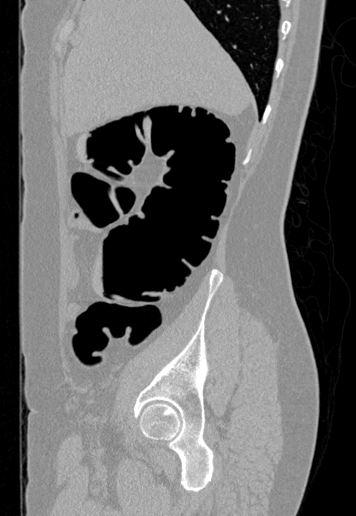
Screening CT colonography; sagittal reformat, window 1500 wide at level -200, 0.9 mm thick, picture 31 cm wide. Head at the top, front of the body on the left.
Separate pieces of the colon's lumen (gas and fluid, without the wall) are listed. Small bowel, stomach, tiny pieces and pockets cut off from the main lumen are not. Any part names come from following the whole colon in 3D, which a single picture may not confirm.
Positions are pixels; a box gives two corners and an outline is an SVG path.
Patient prone: fluid settles along the front wall.
The plane lies 9 cm right of the midline. 4 separate pieces of colon lumen.
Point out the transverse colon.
Outline M76 173L87 174L108 184L107 196L118 215L115 220L103 227H98L87 216L72 193L71 180Z, 2.8 cm wide, no fluid; stretch from the transverse colon to the cecum, outline M160 106H177L178 113L187 106L192 117L202 108L228 129L224 141L234 147V162L229 179L220 180L226 185L222 210L209 217L218 221L215 235L200 237L210 247L196 266L180 258L190 270L182 284L140 293L156 300L116 293L99 299L91 272L100 237L128 225L133 216L144 219L142 207L152 189L172 187L163 178L175 150L154 153L152 119L144 115L142 134L133 126L143 154L137 164L126 161L127 174L105 168L116 177L93 161L83 162L76 139L87 128Z, 6.2 cm wide, 5% of it is fluid, untagged (40 HU), up to 14 mm deep, fluid at x1=76 y1=128 x2=93 y2=163 and x1=91 y1=234 x2=106 y2=299; x1=116 y1=187 x2=134 y2=213, 1.5 cm wide, no fluid.
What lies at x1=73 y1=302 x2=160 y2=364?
Sigmoid colon, 2.4 cm wide, gas only.